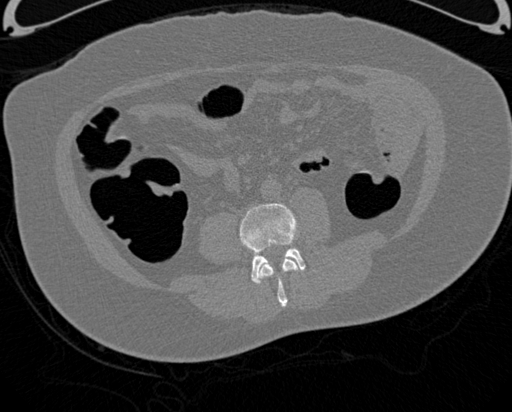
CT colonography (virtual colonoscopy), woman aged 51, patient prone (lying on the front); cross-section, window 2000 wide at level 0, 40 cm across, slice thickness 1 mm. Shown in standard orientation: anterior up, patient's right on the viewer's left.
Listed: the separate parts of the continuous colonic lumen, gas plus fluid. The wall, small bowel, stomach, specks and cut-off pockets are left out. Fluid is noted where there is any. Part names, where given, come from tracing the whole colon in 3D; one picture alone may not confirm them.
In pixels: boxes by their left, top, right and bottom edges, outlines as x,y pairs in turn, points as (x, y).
Level: about 3 cm above the iliac crests. 4 separate pieces of colon lumen.
Transverse colon, on the patient's right, at outline (105,108,112,108,117,112,117,116,109,123,102,140,106,144,124,140,128,141,130,146,128,152,115,166,90,168,90,165,84,160,85,155,80,151,77,137,87,125,95,129,98,127,91,120): 2.0 cm wide. Cecum-ascending junction, on the patient's right, at outline (144,159,166,160,178,172,179,181,170,185,146,179,144,182,153,194,171,197,181,191,186,198,180,244,173,254,158,261,136,255,129,248,132,240,108,226,114,216,103,219,90,194,96,181,114,176,128,178,132,166): 4.3 cm wide. Transverse colon, on the patient's right, at (l=203, t=86, r=242, b=117): 2.3 cm wide. Descending colon, on the patient's left, at (l=346, t=174, r=399, b=218): 2.8 cm wide.